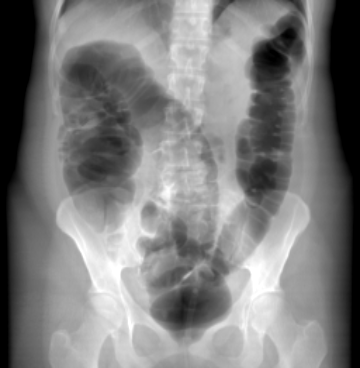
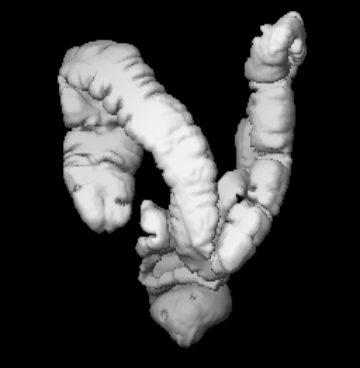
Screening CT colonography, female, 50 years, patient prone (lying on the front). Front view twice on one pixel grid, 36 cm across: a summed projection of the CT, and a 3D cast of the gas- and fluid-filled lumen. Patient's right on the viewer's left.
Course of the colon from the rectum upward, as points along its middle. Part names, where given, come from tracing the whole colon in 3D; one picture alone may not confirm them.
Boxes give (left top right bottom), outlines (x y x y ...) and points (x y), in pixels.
Rectum: (181 338) -> (184 313) -> (197 294) -> (179 290).
Rectosigmoid region: (179 290) -> (174 273) -> (179 244).
Sigmoid colon: (179 244) -> (170 233) -> (154 218) -> (155 216) -> (162 243) -> (152 250) -> (151 276) -> (185 272) -> (214 281) -> (213 263).
Junction of the sigmoid and descending colon: (213 263) -> (208 228) -> (227 199) -> (233 182).
Descending colon: (233 182) -> (257 189) -> (255 156) -> (265 118) -> (269 79) -> (285 48) -> (290 44).
Left colic (splenic) flexure: (290 44) -> (290 28) -> (270 48) -> (268 54).
Transverse colon: (268 54) -> (265 79) -> (274 116) -> (275 154) -> (270 191) -> (250 223) -> (226 253) -> (195 246) -> (192 207) -> (189 169) -> (172 134) -> (145 109) -> (120 81).
Hepatic flexure: (120 81) -> (89 68) -> (77 79).
Ascending colon: (77 79) -> (96 114) -> (101 121).
Upper cecum or lowest ascending colon: (101 121) -> (104 156).
Cecum: (104 156) -> (90 183) -> (91 192).
Centerline length 160 cm. Gas 1,800 mL, fluid 130 mL. Most fluid lies in the transverse colon (60 mL). Widest in the upper cecum or lowest ascending colon, 4.7 cm. Above the top of the iliac crests, the splenic flexure rises 16 cm and the hepatic flexure 12 cm. The transverse colon reaches down to 7 cm below the top of the iliac crests.